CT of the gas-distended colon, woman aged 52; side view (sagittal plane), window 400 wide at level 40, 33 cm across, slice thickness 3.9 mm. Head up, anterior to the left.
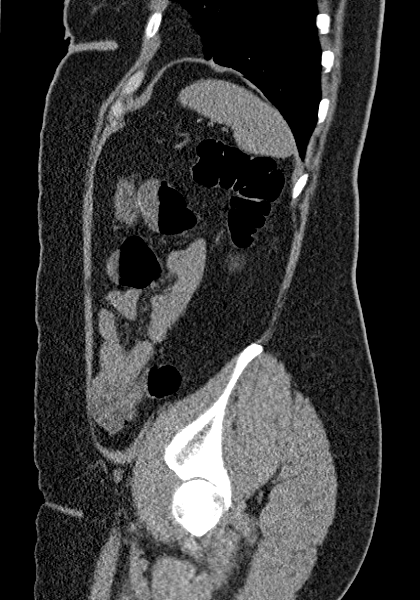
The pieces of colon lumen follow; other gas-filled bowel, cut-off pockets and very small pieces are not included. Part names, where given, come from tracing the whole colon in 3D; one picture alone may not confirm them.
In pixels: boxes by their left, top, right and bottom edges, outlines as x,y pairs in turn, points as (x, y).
The fluid lies against the anterior wall of the bowel, so the patient is prone.
The plane lies 10 cm left of the midline. The open lumen of the colon shows in 5 places.
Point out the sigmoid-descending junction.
(l=144, t=367, r=178, b=395), 1.8 cm wide, almost all gas.
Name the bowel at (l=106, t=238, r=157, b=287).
Transverse colon, 3.3 cm wide, about 25% fluid, not tagged, about 10 HU, up to 14 mm deep, fluid at (l=106, t=248, r=123, b=283).
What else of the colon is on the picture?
Transverse colon, (l=160, t=185, r=192, b=231), 2.0 cm wide, no fluid.
Splenic flexure, outline (207,140,214,141,216,145,222,144,222,158,228,147,244,155,250,162,270,161,273,167,266,171,266,175,277,171,282,176,282,184,275,197,269,200,245,195,241,190,247,188,248,184,244,183,236,188,239,180,236,176,229,185,222,185,219,175,213,184,195,179,195,167,202,157,198,148), 1.9 cm wide, filled with gas.
Descending colon near the splenic flexure, outline (232,199,257,204,265,202,268,205,267,212,262,212,259,215,263,218,262,224,251,226,253,231,248,233,249,241,243,245,237,244,233,239,229,214,232,210,237,211,241,208,232,205), 1.8 cm wide, filled with gas.